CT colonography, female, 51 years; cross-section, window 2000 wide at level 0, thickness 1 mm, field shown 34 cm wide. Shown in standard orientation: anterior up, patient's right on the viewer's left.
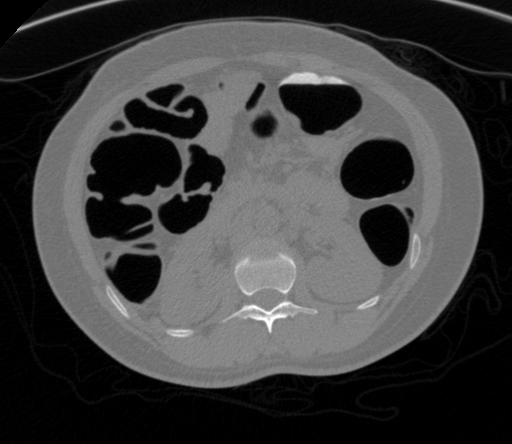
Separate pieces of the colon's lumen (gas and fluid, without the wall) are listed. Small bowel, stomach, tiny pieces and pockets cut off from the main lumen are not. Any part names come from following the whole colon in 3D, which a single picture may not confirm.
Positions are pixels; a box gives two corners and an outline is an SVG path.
Position: prone (lying on the front), as the fluid layers on the front side.
Level: about 10 cm above the iliac crests. Colon lumen: 6 pieces.
1. Transverse colon running into the right colic (hepatic) flexure, on the patient's right: x1=86 y1=134 x2=180 y2=239; 3.9 cm wide; no fluid.
2. Ascending colon near the right colic (hepatic) flexure, on the patient's right: x1=107 y1=254 x2=160 y2=301; 2.8 cm wide; filled with gas.
3. Transverse colon, near the midline: x1=254 y1=117 x2=273 y2=135; 1.1 cm wide; no fluid.
4. Transverse colon, on the patient's left: x1=280 y1=72 x2=360 y2=133; 3.6 cm wide; fluid fills about 20%, tagged bright, near 540 HU, up to 10 mm deep, fluid at x1=281 y1=72 x2=348 y2=86.
5. Transverse colon, on the patient's left: x1=341 y1=141 x2=412 y2=198; 3.7 cm wide; filled with gas.
6. Descending colon, on the patient's left: x1=360 y1=205 x2=408 y2=265; 2.9 cm wide; gas-filled, no fluid.